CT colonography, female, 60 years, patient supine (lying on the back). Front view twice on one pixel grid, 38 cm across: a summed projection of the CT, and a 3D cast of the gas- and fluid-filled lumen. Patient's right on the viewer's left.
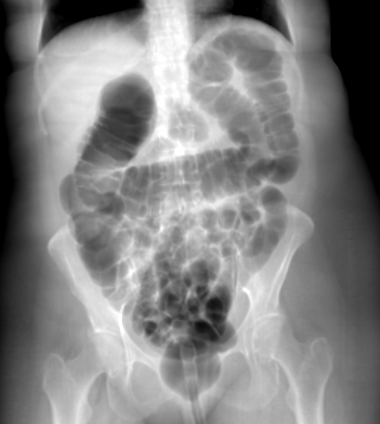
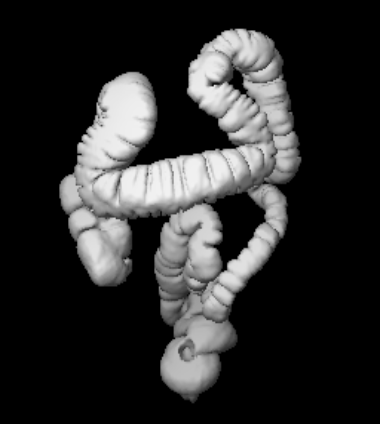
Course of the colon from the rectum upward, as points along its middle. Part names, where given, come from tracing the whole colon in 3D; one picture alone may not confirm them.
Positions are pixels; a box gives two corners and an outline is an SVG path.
Rectum: (x=192, y=393) -> (x=208, y=362) -> (x=212, y=330) -> (x=199, y=330).
Rectosigmoid region: (x=199, y=330) -> (x=198, y=307) -> (x=173, y=298).
Sigmoid colon: (x=173, y=298) -> (x=171, y=273) -> (x=176, y=244) -> (x=197, y=219) -> (x=203, y=241) -> (x=204, y=270) -> (x=196, y=279) -> (x=214, y=293) -> (x=219, y=310) -> (x=225, y=294) -> (x=247, y=265).
Junction of the sigmoid and descending colon: (x=247, y=265) -> (x=268, y=239) -> (x=276, y=209) -> (x=271, y=199).
Descending colon: (x=271, y=199) -> (x=256, y=176) -> (x=283, y=171) -> (x=283, y=137) -> (x=270, y=102) -> (x=262, y=65).
Splenic flexure: (x=262, y=65) -> (x=238, y=47) -> (x=211, y=68).
Transverse colon: (x=211, y=68) -> (x=212, y=98) -> (x=239, y=116) -> (x=259, y=146) -> (x=238, y=167) -> (x=201, y=178) -> (x=163, y=188) -> (x=127, y=194) -> (x=100, y=174) -> (x=109, y=142) -> (x=124, y=127).
Right colic (hepatic) flexure: (x=124, y=127) -> (x=130, y=96) -> (x=122, y=113).
Ascending colon: (x=122, y=113) -> (x=114, y=144) -> (x=96, y=175) -> (x=90, y=191).
Cecum-ascending junction: (x=90, y=191) -> (x=95, y=223).
Cecum: (x=95, y=223) -> (x=105, y=252).
Length along the centre, lowest rectum to cecum: 161 cm. It holds 1,690 mL of gas and 80 mL of fluid. Most fluid lies in the ascending colon (40 mL). Widest in the transverse colon, 4.0 cm. Above the iliac crests, the splenic flexure rises 15 cm and the hepatic flexure 11 cm.